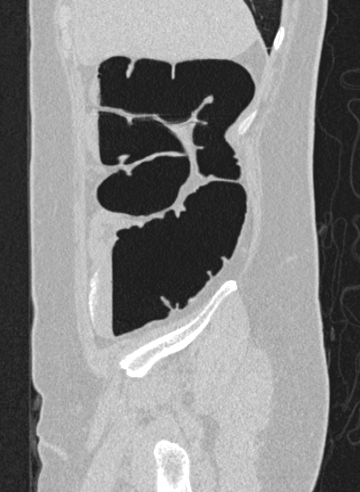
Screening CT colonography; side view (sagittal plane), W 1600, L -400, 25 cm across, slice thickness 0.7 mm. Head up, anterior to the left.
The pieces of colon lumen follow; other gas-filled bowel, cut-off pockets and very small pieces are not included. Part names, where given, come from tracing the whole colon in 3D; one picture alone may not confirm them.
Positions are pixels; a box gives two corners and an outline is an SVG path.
The fluid lies against the front wall of the bowel, so the patient is prone (face down).
The plane lies 9 cm right of the midline. The open lumen of the colon shows in 4 places.
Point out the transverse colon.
Outline M99 112L122 116L129 126L135 118L148 121V117L168 129L183 150H160L130 163H125L130 155L123 153L116 157L117 163H103L100 157L91 156L81 130L88 115Z, 3.1 cm wide, 15% of it is fluid, untagged (40 HU), up to 14 mm deep, fluid at x1=81 y1=113 x2=100 y2=158; stretch from the transverse colon to the ascending colon, outline M112 57L129 59L127 79L140 59L169 64L172 80L177 64L193 60H229L243 67L253 83V95L223 133L239 167L238 177L224 178L213 173L206 176L199 169L197 150L204 146L195 144L193 132L197 124L208 123L198 119V114L213 102L212 94L204 97L183 121H168L154 112L136 113L121 107L94 105L91 84L99 77L91 72H98L100 65Z, 3.3 cm wide, under 5% fluid, untagged (30 HU), up to 8 mm deep, fluid at x1=90 y1=79 x2=101 y2=105; x1=98 y1=156 x2=189 y2=214, 3.4 cm wide, gas only.
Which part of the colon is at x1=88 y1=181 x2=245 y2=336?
Cecum near the ascending colon, 5.5 cm wide, 15% of it is fluid, not tagged, about 50 HU, up to 22 mm deep, fluid at x1=88 y1=235 x2=118 y2=336.